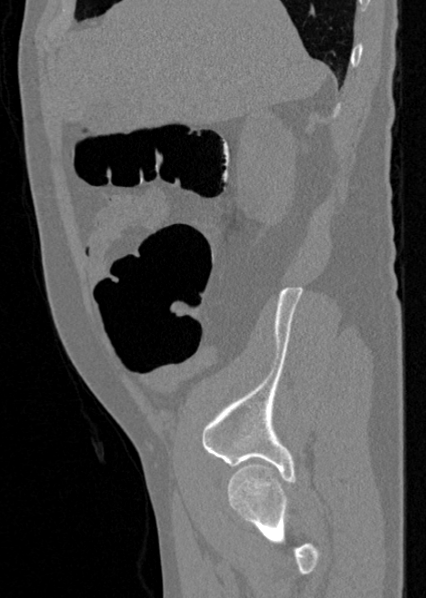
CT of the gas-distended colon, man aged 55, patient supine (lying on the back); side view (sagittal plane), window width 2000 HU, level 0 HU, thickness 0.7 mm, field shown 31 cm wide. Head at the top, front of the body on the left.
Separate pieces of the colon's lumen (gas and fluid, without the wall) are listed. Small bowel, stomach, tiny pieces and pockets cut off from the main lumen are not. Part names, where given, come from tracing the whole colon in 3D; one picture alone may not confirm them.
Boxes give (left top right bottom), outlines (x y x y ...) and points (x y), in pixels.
The plane lies 8 cm right of the midline. 2 separate pieces of colon lumen.
1. Transverse colon running into the hepatic flexure: (75 125 228 196); 3.7 cm wide; a little fluid, tagged (460 HU), up to 6 mm deep, fluid at (221 140 228 165) and (221 171 226 181).
2. Cecum near the ascending colon: (94 224 211 372); 5.1 cm wide; filled with gas.